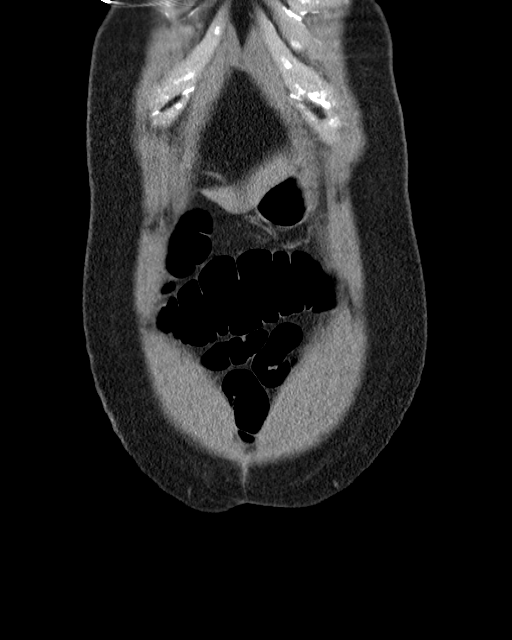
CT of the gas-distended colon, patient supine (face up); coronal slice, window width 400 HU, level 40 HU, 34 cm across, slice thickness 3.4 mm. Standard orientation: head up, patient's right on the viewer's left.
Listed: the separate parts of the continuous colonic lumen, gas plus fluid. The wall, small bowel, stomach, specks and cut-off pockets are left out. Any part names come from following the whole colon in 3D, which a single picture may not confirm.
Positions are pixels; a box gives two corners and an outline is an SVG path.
2 separate pieces of colon lumen.
| Part | Side | Place | Width | Content |
| --- | --- | --- | --- | --- |
| transverse colon | across the midline | outline M253 251L269 253L271 264L276 254H284L290 267L294 256L309 261L317 268L323 284L320 307L315 302L307 307L304 301L301 309L286 314L278 309L274 321L261 317L259 326L244 333H233L228 322L225 333L213 331L212 340L196 343L184 339L166 315L171 300L179 310V292L192 281L203 298L200 275L218 258L232 260L235 278L240 283L238 260Z | 3.4 cm | filled with gas |
| transverse colon running into the right colic (hepatic) flexure | on the patient's right | x1=171 y1=215 x2=208 y2=274 | 2.0 cm | no fluid |